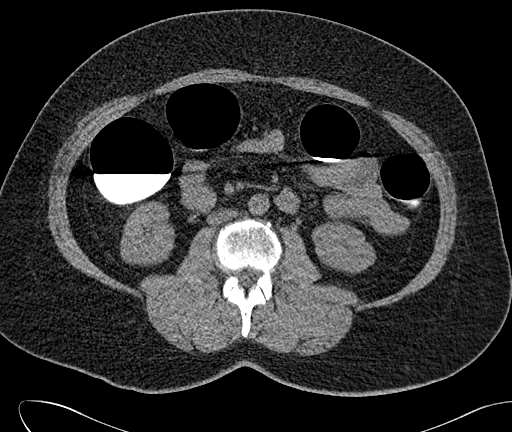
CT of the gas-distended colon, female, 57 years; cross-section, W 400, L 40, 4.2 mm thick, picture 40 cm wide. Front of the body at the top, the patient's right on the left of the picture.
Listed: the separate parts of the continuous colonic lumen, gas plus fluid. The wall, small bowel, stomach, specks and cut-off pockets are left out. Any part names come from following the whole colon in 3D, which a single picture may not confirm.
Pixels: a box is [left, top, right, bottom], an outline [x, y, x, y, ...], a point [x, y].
The fluid lies against the posterior wall of the bowel, so the patient is supine.
The slice lies about 7 cm above the top of the iliac crests. 4 separate pieces of colon lumen.
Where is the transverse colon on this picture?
On the patient's right, [167, 84, 238, 147], 4.8 cm wide, gas-filled, no fluid; on the patient's left, [301, 105, 358, 161], 4.2 cm wide, a little fluid, tagged bright, near 1100 HU, up to 4 mm deep, fluid at [317, 157, 337, 161].
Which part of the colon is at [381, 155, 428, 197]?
Descending colon, 3.2 cm wide, gas-filled, no fluid.
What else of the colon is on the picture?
Ascending colon, on the patient's right, [91, 118, 171, 201], 5.8 cm wide, fluid fills about 35%, tagged (850 HU), up to 24 mm deep, fluid at [95, 171, 168, 201].